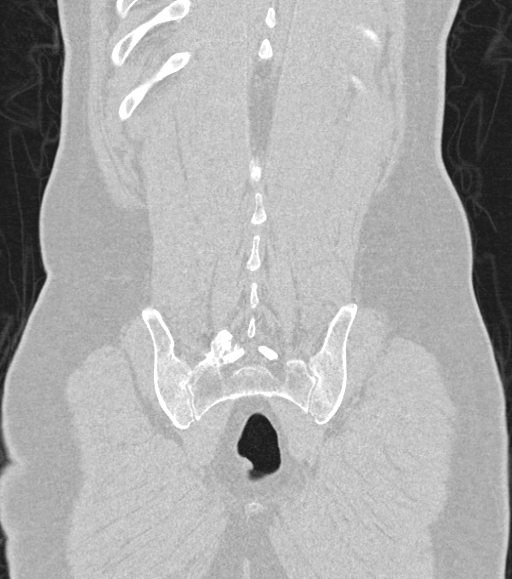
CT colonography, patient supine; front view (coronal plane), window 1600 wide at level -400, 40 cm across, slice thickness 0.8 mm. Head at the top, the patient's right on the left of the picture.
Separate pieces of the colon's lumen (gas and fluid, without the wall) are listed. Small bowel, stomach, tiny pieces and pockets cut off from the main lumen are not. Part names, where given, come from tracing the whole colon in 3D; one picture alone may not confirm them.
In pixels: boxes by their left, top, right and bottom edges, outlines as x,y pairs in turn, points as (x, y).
The open lumen of the colon shows in one place.
1. Rectum near the sigmoid colon, near the midline: (l=238, t=415, r=279, b=476); 2.8 cm wide; gas-filled, no fluid.